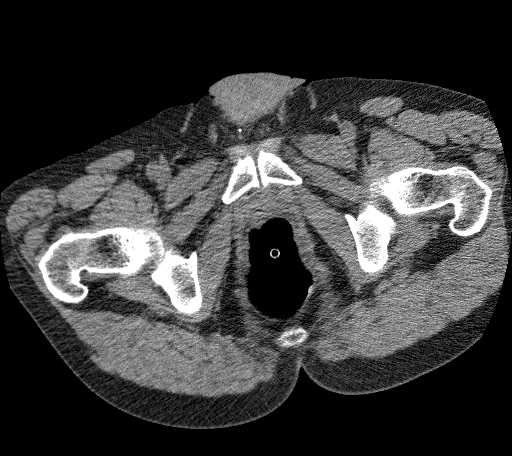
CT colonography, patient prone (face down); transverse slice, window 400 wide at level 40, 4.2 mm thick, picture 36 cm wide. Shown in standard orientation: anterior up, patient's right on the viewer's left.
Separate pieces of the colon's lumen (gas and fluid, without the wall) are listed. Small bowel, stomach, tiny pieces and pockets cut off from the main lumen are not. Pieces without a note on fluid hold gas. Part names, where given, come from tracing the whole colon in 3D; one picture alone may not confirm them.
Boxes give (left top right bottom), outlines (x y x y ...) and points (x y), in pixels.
Level: about 16 cm below the top of the iliac crests. Colon lumen: one piece.
1. Rectum: (251 220 309 314); 3.6 cm wide.